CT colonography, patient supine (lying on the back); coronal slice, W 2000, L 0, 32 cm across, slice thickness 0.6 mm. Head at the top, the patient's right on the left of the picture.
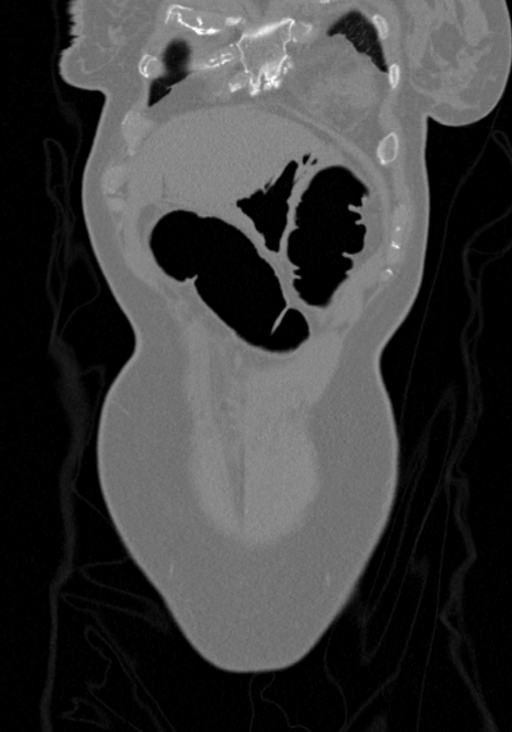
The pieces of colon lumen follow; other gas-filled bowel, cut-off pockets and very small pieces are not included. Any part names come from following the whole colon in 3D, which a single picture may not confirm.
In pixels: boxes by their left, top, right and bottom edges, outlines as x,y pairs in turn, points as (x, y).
2 separate pieces of colon lumen.
1. Transverse colon running into the hepatic flexure, near the midline: outline (173,211,218,219,239,230,268,264,279,284,285,305,273,321,270,333,274,333,291,308,306,322,307,336,295,347,284,350,254,345,203,300,195,284,196,273,183,279,167,273,158,263,151,239,159,221); 4.3 cm wide; gas only.
2. Transverse colon near the left colic (splenic) flexure, on the patient's left: (l=288, t=168, r=365, b=304); 3.5 cm wide; gas only.